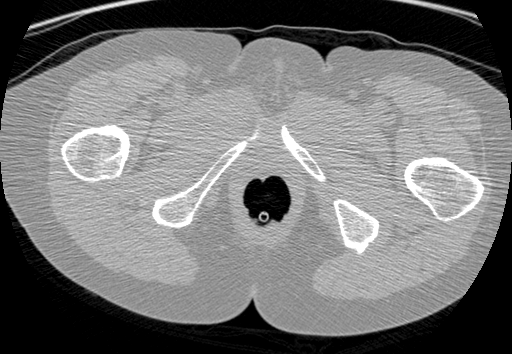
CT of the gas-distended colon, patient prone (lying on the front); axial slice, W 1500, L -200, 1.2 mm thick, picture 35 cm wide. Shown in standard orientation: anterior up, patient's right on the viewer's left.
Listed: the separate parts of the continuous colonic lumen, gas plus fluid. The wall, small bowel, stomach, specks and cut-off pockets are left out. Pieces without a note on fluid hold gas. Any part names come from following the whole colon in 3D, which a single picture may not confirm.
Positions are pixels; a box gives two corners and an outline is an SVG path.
Height: about 18 cm below the iliac crests. One piece of colon lumen.
Rectum, near the midline, at x1=244 y1=176 x2=289 y2=220: 2.2 cm wide.